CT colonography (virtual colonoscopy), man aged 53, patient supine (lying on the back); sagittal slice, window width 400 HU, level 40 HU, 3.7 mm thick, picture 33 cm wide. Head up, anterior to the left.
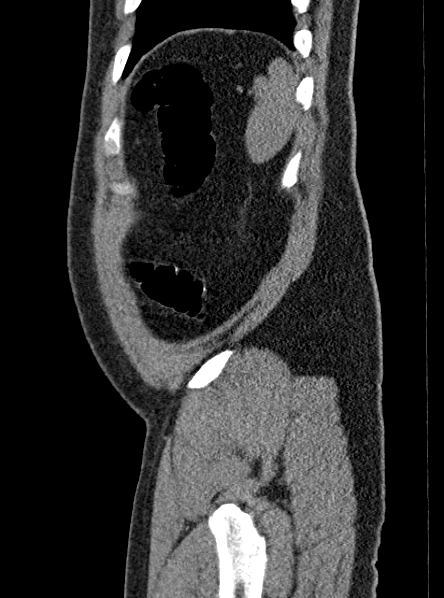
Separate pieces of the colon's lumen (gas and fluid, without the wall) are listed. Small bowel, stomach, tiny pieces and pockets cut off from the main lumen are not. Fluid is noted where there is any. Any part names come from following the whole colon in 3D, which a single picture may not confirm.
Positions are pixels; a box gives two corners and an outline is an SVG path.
The plane lies 11 cm left of the midline. The open lumen of the colon shows in 2 places.
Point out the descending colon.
Outline M144 267H150L151 273L170 269L173 270L175 277L180 272L189 276L191 284L196 283L199 286V293L196 298L197 312L191 314L194 308L191 306L179 310L174 303L167 304L159 298L149 295L143 287L147 277L143 276L139 279L140 275L134 272L135 268Z, 2.1 cm wide; descending colon running into the splenic flexure, outline M178 66L193 70L209 95L205 136L211 139L213 154L206 172L190 188L170 182L166 175L167 167L177 168L179 163L166 160L171 155L165 153L166 132L160 128L159 111L172 104L160 103L158 97L165 75L159 73L155 80L149 79L153 101L148 107H139L135 101L146 74Z, 3.3 cm wide.